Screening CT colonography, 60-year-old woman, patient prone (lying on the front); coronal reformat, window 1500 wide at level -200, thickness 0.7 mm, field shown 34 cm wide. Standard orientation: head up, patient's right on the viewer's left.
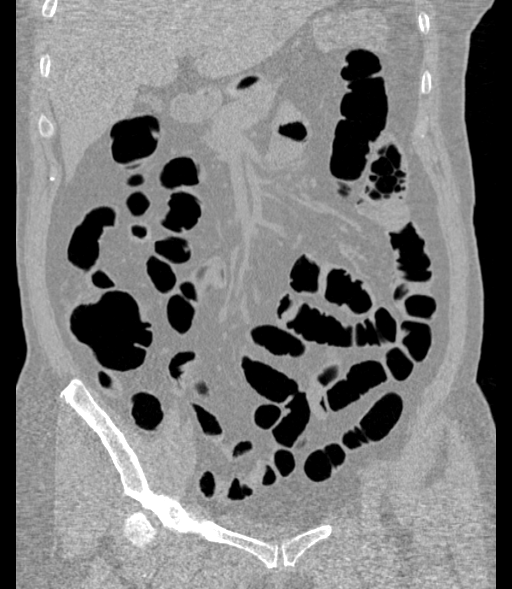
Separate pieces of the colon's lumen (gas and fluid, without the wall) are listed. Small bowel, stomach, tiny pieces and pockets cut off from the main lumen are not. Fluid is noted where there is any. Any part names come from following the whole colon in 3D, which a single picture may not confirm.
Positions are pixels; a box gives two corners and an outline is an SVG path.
Colon lumen: 6 pieces.
| Part | Side | Place | Width |
| --- | --- | --- | --- |
| cecum | on the patient's right | x1=71 y1=291 x2=151 y2=370 | 3.6 cm |
| hepatic flexure | on the patient's right | x1=111 y1=116 x2=157 y2=162 | 2.5 cm |
| transverse colon | on the patient's right | x1=127 y1=193 x2=148 y2=215 | 1.2 cm |
| sigmoid colon | on the patient's left | outline M331 444H337L342 450L344 454L342 462L335 465L331 463L329 475L327 477L318 481L313 480L305 471L306 461L310 455L317 450H321L324 453L325 448Z | 1.7 cm |
| transverse colon near the left colic (splenic) flexure | on the patient's left | outline M359 49L378 59L380 68L367 77L382 79L386 113L383 128L373 140L367 141L368 151L359 175L343 178L332 174L330 164L337 125L347 118L341 112L342 100L352 92L348 87L352 81L344 78L341 72L349 65L347 55Z | 2.8 cm |
| sigmoid colon near the descending colon | on the patient's left | outline M389 394L398 396L401 401L399 416L392 427L377 440L366 436V441H358L359 445L354 447L347 446L343 441V437L349 431L355 432V428L364 432L360 423L362 419L376 402Z | 1.8 cm |